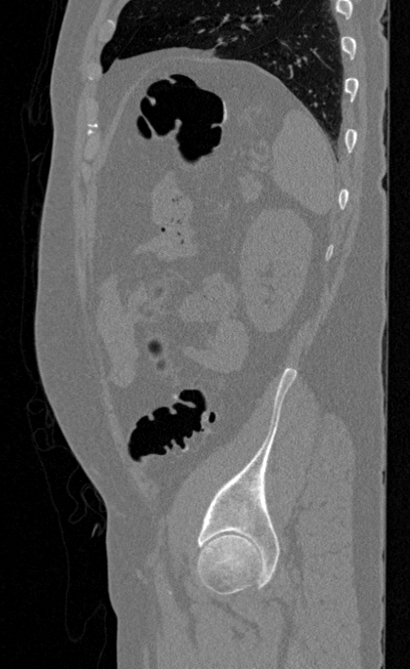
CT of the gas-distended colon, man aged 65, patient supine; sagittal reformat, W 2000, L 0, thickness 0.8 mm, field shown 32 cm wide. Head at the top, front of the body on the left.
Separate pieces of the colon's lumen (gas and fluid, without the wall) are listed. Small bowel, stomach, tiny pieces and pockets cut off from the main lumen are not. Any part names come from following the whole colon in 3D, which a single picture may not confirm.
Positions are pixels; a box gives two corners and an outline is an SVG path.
The plane lies 9 cm left of the midline. Colon lumen: 3 pieces.
1. Junction of the sigmoid and descending colon: outline M184 390H197L203 399L204 410L199 416V429H192L189 436H182V448L172 437L169 441L170 448L167 444L162 446L164 453L151 452L140 455L138 459L133 458L129 444L141 418L146 416L149 421H153V412L163 407L168 409L171 415H175L177 410L173 406L176 404L192 409L197 406L192 401L180 398Z; 2.5 cm wide; gas only.
2. Left colic (splenic) flexure: x1=137 y1=117 x2=150 y2=137; 0.7 cm wide; gas only.
3. Descending colon running into the left colic (splenic) flexure: outline M173 75L187 77L199 89L213 93L221 101V120L210 124L211 128H220L218 142L210 152L192 160L184 157L179 148L177 135L182 121L175 118L173 127L159 134L141 109L145 97L152 107L156 103V98L147 92L151 85L162 80L172 85L177 82L171 77Z; 3.1 cm wide; gas-filled; some tagged residue lies along the wall.